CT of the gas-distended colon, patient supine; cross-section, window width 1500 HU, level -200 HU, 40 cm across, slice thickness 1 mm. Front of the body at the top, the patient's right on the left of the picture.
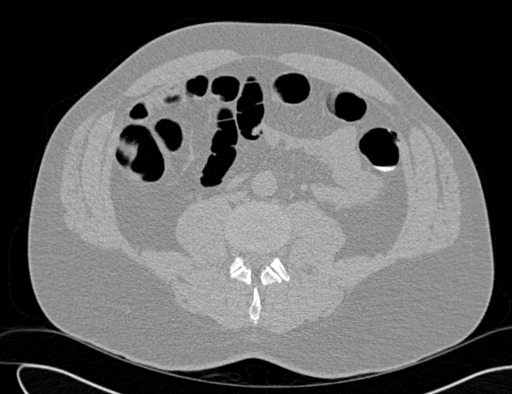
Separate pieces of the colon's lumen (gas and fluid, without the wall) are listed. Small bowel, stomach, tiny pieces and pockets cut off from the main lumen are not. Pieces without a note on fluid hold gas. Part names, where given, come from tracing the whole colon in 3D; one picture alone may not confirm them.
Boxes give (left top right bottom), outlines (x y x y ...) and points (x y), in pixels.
Height: about 2 cm above the top of the iliac crests. Colon lumen: 6 pieces.
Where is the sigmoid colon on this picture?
On the patient's left, (275 74 309 102), 2.3 cm wide; on the patient's left, (335 93 365 120), 2.0 cm wide.
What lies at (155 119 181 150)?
Upper cecum or lowest ascending colon, 1.5 cm wide.
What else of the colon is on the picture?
Ascending colon, on the patient's right, (116 152 127 164), 0.5 cm wide.
Upper cecum or lowest ascending colon, on the patient's right, outline (131 125 144 127 161 155 163 170 155 180 144 179 143 172 135 171 131 167 132 162 137 156 139 143 135 139 127 141 125 135 124 137 121 136 123 130), 2.1 cm wide.
Descending colon, on the patient's left, (360 128 398 171), 2.4 cm wide, 10% of it is fluid, tagged bright, near 490 HU, up to 5 mm deep, fluid at (376 165 394 171).